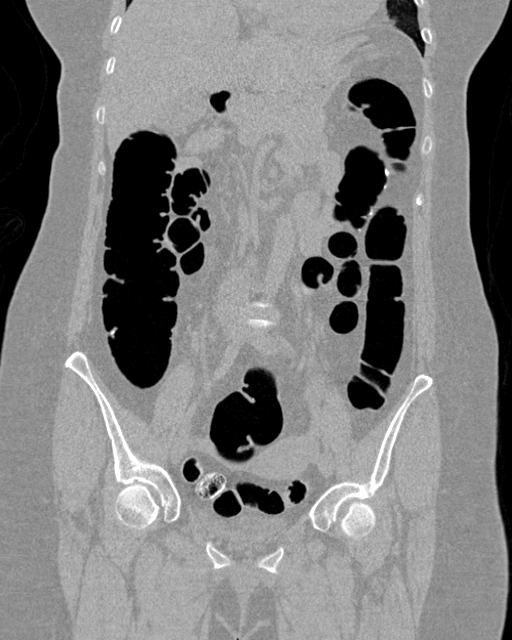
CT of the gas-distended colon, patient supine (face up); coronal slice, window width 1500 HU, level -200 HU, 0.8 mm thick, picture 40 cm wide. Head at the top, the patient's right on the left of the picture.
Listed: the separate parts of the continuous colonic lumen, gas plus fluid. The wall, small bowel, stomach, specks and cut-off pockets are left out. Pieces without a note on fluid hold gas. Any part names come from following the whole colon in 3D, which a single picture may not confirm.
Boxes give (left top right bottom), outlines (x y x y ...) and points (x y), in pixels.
Colon lumen: 8 pieces.
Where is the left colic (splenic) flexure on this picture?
On the patient's left, outline (372 79 385 81 401 91 409 104 414 125 380 128 364 113 364 110 370 107 370 103 361 102 358 107 351 101 349 98 351 88), 3.0 cm wide.
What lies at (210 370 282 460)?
Sigmoid colon, 3.3 cm wide.
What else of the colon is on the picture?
Ascending colon near the right colic (hepatic) flexure, on the patient's right, (102 131 178 387), 4.4 cm wide.
Transverse colon, on the patient's left, outline (359 146 374 153 382 162 385 181 375 201 368 206 365 214 359 216 364 220 362 225 356 227 348 218 341 220 335 216 336 206 342 205 335 196 346 172 345 161 349 153), 3.1 cm wide, gas-filled; some tagged residue lies along the wall.
Junction of the sigmoid and descending colon, on the patient's left, (348 377 383 409), 1.9 cm wide.
Descending colon near the sigmoid colon, on the patient's left, (361 265 404 390), 2.9 cm wide.
Descending colon, on the patient's left, (366 207 405 259), 3.0 cm wide.
Descending colon near the left colic (splenic) flexure, on the patient's left, (383 129 414 159), 1.8 cm wide.